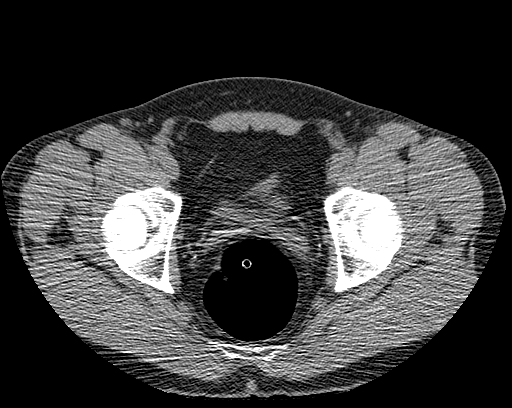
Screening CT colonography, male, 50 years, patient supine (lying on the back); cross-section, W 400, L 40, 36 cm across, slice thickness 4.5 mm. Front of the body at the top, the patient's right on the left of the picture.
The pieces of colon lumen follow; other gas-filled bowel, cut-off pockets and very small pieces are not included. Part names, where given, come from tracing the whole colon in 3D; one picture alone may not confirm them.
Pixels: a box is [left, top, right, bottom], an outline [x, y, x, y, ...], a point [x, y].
Level: about 14 cm below the iliac crests. The open lumen of the colon shows in one place.
1. Rectum, near the midline: [205, 242, 295, 339]; 4.9 cm wide; gas, with bright residue at its wall.